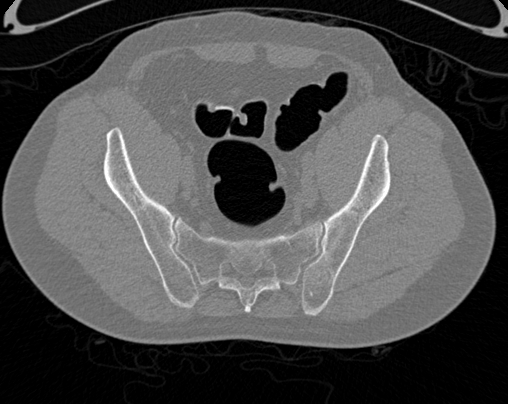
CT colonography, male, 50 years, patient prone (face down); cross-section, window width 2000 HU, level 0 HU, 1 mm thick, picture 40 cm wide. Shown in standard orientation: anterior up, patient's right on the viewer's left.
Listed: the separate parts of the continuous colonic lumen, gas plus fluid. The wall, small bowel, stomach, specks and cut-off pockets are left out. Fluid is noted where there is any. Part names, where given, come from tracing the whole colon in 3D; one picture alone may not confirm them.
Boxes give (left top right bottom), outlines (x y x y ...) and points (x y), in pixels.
Height: about 7 cm below the top of the iliac crests. 2 separate pieces of colon lumen.
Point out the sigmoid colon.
On the patient's left, outline (336 73 346 75 343 96 329 110 317 110 320 117 318 126 304 140 291 149 280 148 275 138 276 121 282 113 282 105 289 106 290 100 303 87 317 85 323 89 329 77), 2.8 cm wide.
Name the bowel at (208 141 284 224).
Rectosigmoid region, 4.1 cm wide.